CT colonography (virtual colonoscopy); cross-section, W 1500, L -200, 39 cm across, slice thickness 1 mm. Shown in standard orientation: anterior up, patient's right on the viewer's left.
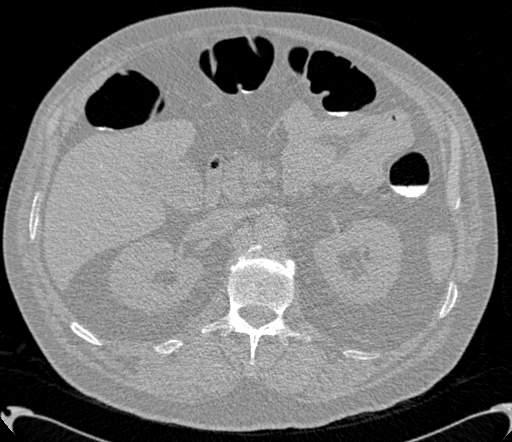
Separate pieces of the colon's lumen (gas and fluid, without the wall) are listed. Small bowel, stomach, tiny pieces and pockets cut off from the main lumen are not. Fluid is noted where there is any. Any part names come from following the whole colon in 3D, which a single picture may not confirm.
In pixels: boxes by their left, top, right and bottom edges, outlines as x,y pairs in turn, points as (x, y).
The fluid lies against the posterior wall of the bowel, so the patient is supine.
Level: about 9 cm above the top of the iliac crests. The open lumen of the colon shows in 5 places.
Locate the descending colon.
On the patient's left, (l=390, t=153, r=428, b=196), 2.9 cm wide, fluid fills about 25%, tagged (870 HU), up to 11 mm deep, fluid at (l=392, t=183, r=426, b=196).
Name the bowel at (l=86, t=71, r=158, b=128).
Transverse colon, 3.9 cm wide.
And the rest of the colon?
Transverse colon, near the midline, (l=200, t=37, r=273, b=93), 3.0 cm wide.
Transverse colon, on the patient's left, (l=289, t=48, r=307, b=72), 1.3 cm wide.
Transverse colon, on the patient's left, outline (317,51,326,51,335,57,341,57,350,62,350,69,355,67,364,74,374,87,375,93,371,101,345,115,328,113,323,99,330,91,324,89,313,92,311,80,307,76,309,62), 3.0 cm wide, a little fluid, contrast-tagged, about 720 HU, up to 4 mm deep, fluid at (l=328, t=111, r=351, b=115).
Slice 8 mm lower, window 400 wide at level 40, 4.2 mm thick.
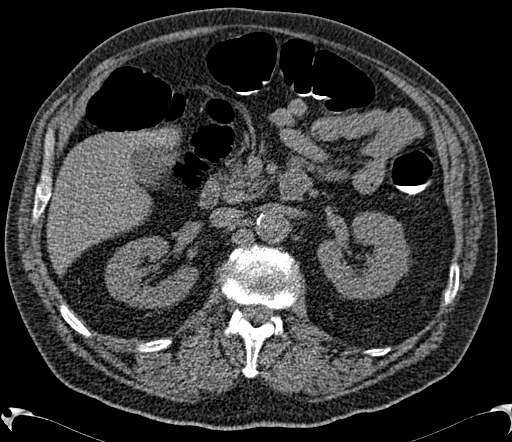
Colon lumen: 7 pieces.
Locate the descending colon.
On the patient's left, (l=394, t=153, r=429, b=193), 2.3 cm wide, fluid fills about 20%, tagged bright, near 740 HU, fluid at (l=397, t=180, r=425, b=193).
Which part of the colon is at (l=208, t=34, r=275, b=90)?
Transverse colon, 3.6 cm wide, gas-filled; some tagged residue lies along the wall.
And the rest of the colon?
Transverse colon, on the patient's right, (l=88, t=68, r=169, b=130), 4.2 cm wide.
Transverse colon, on the patient's right, (l=170, t=98, r=182, b=115), 0.8 cm wide.
Transverse colon near the right colic (hepatic) flexure, on the patient's right, (l=194, t=127, r=231, b=160), 2.1 cm wide.
Transverse colon, on the patient's right, (l=212, t=103, r=230, b=120), 1.0 cm wide.
Transverse colon, on the patient's left, outline (293,40,312,47,310,69,316,63,317,53,324,51,361,72,371,85,370,99,361,105,334,109,327,104,334,100,332,95,315,98,297,91,295,80,286,80,281,63,283,48), 2.9 cm wide, a little fluid, tagged bright, near 640 HU, fluid at (l=303, t=91, r=323, b=98).
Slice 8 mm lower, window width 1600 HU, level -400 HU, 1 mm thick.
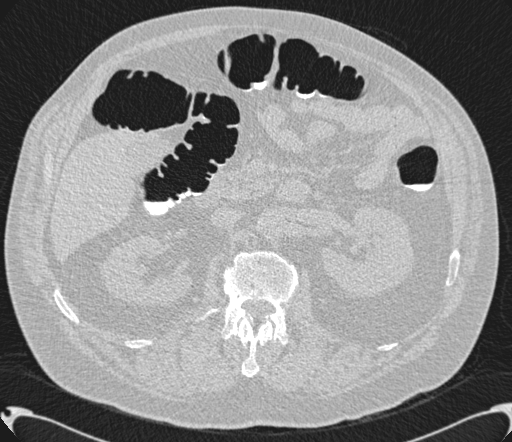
The open lumen of the colon shows in 6 places.
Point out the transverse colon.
On the patient's right, (l=93, t=70, r=190, b=131), 3.9 cm wide; transverse colon running into the right colic (hepatic) flexure, on the patient's right, outline (198,93,205,94,205,105,214,94,229,98,237,108,238,121,225,125,237,132,233,152,223,162,208,159,216,169,205,172,210,176,204,177,208,183,201,194,187,195,163,213,153,214,144,203,147,174,156,169,156,175,163,178,161,165,168,167,164,159,171,155,177,161,175,149,180,144,189,151,192,149,193,145,185,140,187,132,194,129,196,122,202,125,211,122,202,112,192,114), 2.9 cm wide, 10% of it is fluid, contrast-tagged, about 800 HU, fluid at (l=144, t=188, r=199, b=214); on the patient's right, (l=218, t=51, r=223, b=71), 0.4 cm wide; near the midline, (l=229, t=35, r=274, b=88), 3.0 cm wide, gas, with bright residue at its wall; on the patient's left, outline (289,39,299,39,311,45,319,58,327,56,334,65,337,61,340,74,345,66,353,68,354,78,360,76,363,81,357,97,346,99,324,93,301,97,297,94,297,83,293,88,288,88,286,75,282,76,280,87,275,87,280,69,280,46), 3.0 cm wide, 5% of it is fluid, contrast-tagged, about 670 HU, up to 7 mm deep, fluid at (l=297, t=89, r=321, b=97).
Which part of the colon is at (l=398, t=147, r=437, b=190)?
Descending colon, 2.7 cm wide, 10% of it is fluid, contrast-tagged, about 760 HU, up to 7 mm deep, fluid at (l=406, t=182, r=431, b=190).